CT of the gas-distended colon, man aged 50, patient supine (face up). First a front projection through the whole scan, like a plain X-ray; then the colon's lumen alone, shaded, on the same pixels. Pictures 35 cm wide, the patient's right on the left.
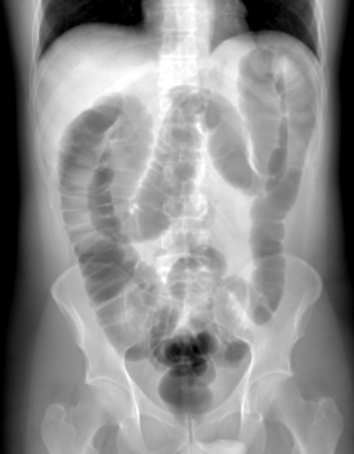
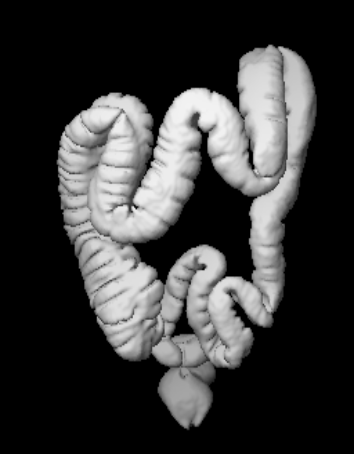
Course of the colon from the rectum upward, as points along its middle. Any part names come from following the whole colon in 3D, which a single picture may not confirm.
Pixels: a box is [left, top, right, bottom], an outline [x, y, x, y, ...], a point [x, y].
Rectum: [181, 420] -> [173, 390] -> [200, 372] -> [196, 356].
Rectosigmoid region: [196, 356] -> [176, 347] -> [208, 343].
Sigmoid colon: [208, 343] -> [186, 359] -> [159, 345] -> [170, 310] -> [180, 274] -> [209, 257] -> [205, 284] -> [200, 319] -> [220, 349] -> [240, 346] -> [222, 314] -> [236, 285] -> [250, 300].
Junction of the sigmoid and descending colon: [250, 300] -> [268, 306] -> [270, 270] -> [266, 252].
Descending colon: [266, 252] -> [268, 212] -> [287, 183] -> [293, 145] -> [301, 108] -> [291, 81].
Left colic (splenic) flexure: [291, 81] -> [264, 68] -> [261, 73].
Transverse colon: [261, 73] -> [263, 106] -> [271, 145] -> [261, 180] -> [232, 162] -> [225, 124] -> [196, 102] -> [179, 134] -> [174, 172] -> [158, 207] -> [129, 228] -> [109, 201] -> [125, 164] -> [132, 137].
Right colic (hepatic) flexure: [132, 137] -> [114, 110] -> [92, 127].
Ascending colon: [92, 127] -> [80, 159] -> [85, 196] -> [96, 233] -> [104, 260].
Cecum-ascending junction: [104, 260] -> [124, 286].
Cecum: [124, 286] -> [131, 321] -> [131, 330].
The colon measures 184 cm along its middle. Lumen volume: 1,810 mL gas, 110 mL fluid. The largest share of the fluid, 50 mL, is in the ascending colon. Widest in the cecum-ascending junction, 4.1 cm. The splenic flexure is 19 cm and the hepatic flexure 14 cm above the top of the iliac crests.